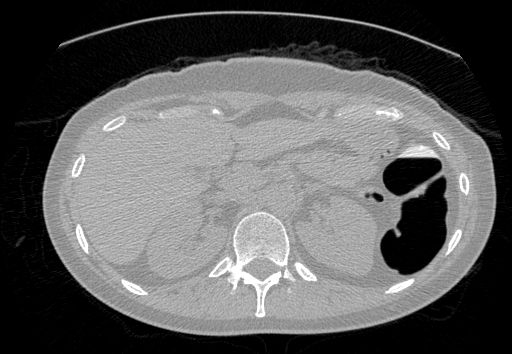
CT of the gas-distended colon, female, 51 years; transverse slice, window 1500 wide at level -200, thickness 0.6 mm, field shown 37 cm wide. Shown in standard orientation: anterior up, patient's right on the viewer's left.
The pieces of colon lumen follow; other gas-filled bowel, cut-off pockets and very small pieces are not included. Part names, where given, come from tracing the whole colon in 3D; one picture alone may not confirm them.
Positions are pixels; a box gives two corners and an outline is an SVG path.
The fluid lies against the front wall of the bowel, so the patient is prone.
Level: about 16 cm above the iliac crests. Colon lumen: 2 pieces.
1. Descending colon running into the splenic flexure, on the patient's left: outline M440 178L445 180L442 193L446 205L443 243L423 267L411 273H401L386 262L381 250L382 239L389 230L396 238L401 236L397 225L402 217L403 203L423 197L430 185Z; 3.2 cm wide; no fluid.
2. Splenic flexure, on the patient's left: outline M415 146H424L432 150L438 157L440 168L407 192L396 194L386 186L383 179L384 171L399 155Z; 2.6 cm wide; fluid fills about 20%, contrast-tagged, about 370 HU, up to 10 mm deep, fluid at x1=398 y1=146 x2=438 y2=159.
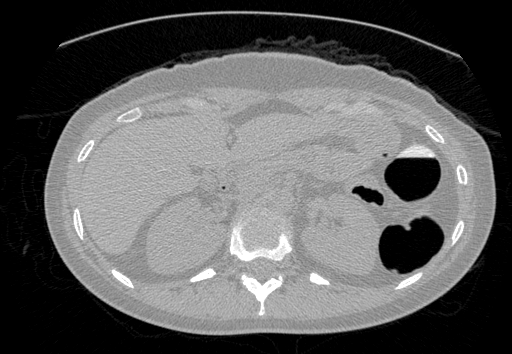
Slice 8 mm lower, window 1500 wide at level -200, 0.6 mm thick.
2 separate pieces of colon lumen.
1. Descending colon running into the splenic flexure, on the patient's left: x1=379 y1=217 x2=443 y2=272; 2.9 cm wide; filled with gas.
2. Splenic flexure running into the transverse colon, on the patient's left: x1=385 y1=146 x2=439 y2=200; 3.5 cm wide; about 15% fluid, contrast-tagged, about 360 HU, up to 10 mm deep, fluid at x1=397 y1=146 x2=434 y2=159.
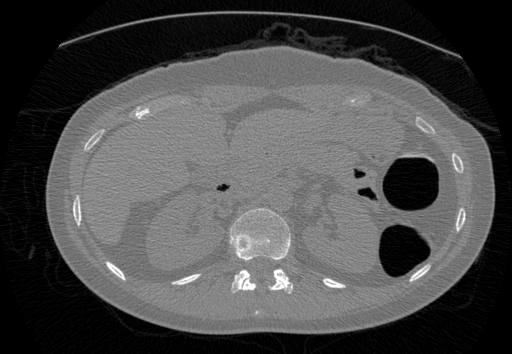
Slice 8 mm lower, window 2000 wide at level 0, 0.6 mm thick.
The open lumen of the colon shows in 2 places.
1. Descending colon near the splenic flexure, on the patient's left: x1=379 y1=225 x2=429 y2=276; 3.1 cm wide; gas-filled, no fluid.
2. Splenic flexure running into the transverse colon, on the patient's left: x1=383 y1=153 x2=437 y2=209; 3.8 cm wide; fluid fills about 5%, tagged (240 HU), up to 4 mm deep, fluid at x1=401 y1=153 x2=428 y2=158.